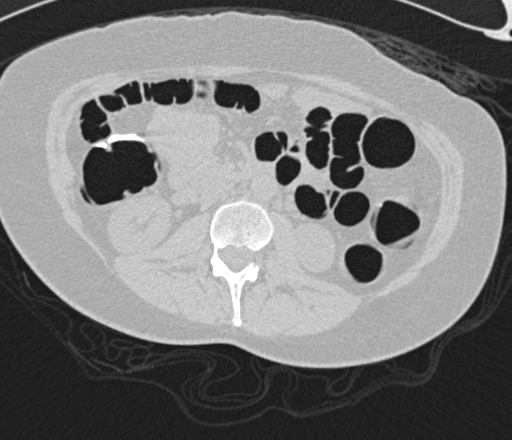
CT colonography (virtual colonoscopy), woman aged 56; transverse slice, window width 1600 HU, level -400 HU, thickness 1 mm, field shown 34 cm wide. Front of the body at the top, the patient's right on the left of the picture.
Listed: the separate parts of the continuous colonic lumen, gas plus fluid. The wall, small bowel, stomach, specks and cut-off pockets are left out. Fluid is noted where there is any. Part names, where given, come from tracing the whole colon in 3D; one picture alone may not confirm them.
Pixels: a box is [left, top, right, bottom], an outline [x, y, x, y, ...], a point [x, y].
Position: prone (lying on the front), as the fluid layers on the front side.
Height: about 8 cm above the top of the iliac crests. Colon lumen: 4 pieces.
Right colic (hepatic) flexure running into the ascending colon, on the patient's right, at [83, 135, 156, 203]: 3.5 cm wide, 10% of it is fluid, contrast-tagged, about 860 HU, fluid at [97, 135, 142, 149]. Descending colon, on the patient's left, at [345, 245, 381, 281]: 2.2 cm wide. Transverse colon, on the patient's left, at [363, 118, 413, 167]: 3.1 cm wide. Transverse colon near the splenic flexure, on the patient's left, at [376, 201, 418, 243]: 2.3 cm wide.